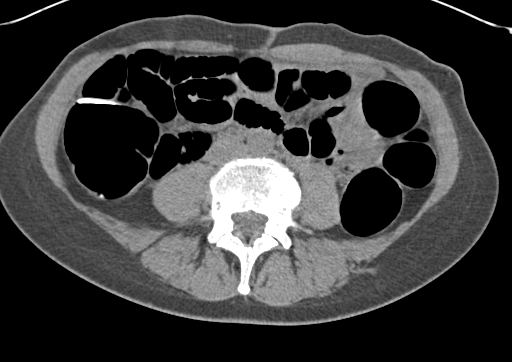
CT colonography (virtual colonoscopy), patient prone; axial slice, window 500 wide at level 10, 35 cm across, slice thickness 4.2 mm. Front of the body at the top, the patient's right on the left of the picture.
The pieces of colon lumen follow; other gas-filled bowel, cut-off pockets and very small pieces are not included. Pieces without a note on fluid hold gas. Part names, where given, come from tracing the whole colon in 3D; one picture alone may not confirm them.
Boxes give (left top right bottom), outlines (x y x y ...) and points (x y), in pixels.
Height: at the iliac crests. The open lumen of the colon shows in 4 places.
1. Ascending colon, on the patient's right: (65 104 156 195); 4.6 cm wide; gas, with bright residue at its wall.
2. Descending colon, on the patient's left: (341 170 400 234); 3.6 cm wide.
3. Transverse colon, on the patient's left: (364 82 417 134); 3.0 cm wide.
4. Transverse colon, on the patient's left: (384 144 433 184); 2.6 cm wide.